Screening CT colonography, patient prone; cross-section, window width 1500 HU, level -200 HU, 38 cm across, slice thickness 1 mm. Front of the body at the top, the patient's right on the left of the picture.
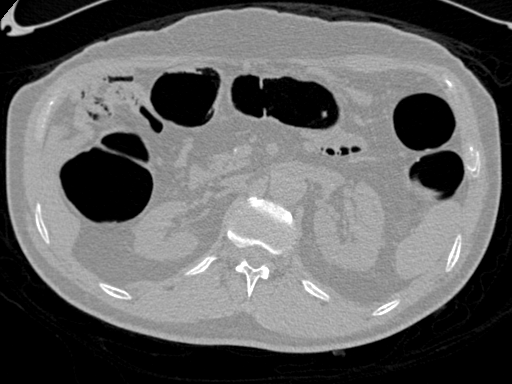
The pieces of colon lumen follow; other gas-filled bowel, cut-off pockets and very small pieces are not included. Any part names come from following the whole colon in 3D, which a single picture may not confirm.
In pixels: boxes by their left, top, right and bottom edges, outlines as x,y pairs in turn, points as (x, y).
Height: about 11 cm above the top of the iliac crests. 6 separate pieces of colon lumen.
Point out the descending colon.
On the patient's left, outline (444,151,456,154,461,160,463,170,461,180,453,193,446,197,442,197,444,193,442,190,424,185,416,173,412,177,410,176,412,166,419,162,421,158), 2.8 cm wide, no fluid.
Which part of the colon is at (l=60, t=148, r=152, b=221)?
Upper cecum or lowest ascending colon, 5.0 cm wide, gas-filled, no fluid.
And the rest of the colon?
Hepatic flexure, on the patient's right, outline (116,133,132,134,137,136,146,151,147,159,144,160,113,149,102,142,102,139,104,137), 1.5 cm wide, gas only.
Transverse colon, on the patient's right, (l=151, t=69, r=218, b=126), 3.7 cm wide, gas-filled, no fluid.
Transverse colon, near the midline, (l=232, t=75, r=337, b=127), 3.4 cm wide, no fluid.
Transverse colon, on the patient's left, (l=394, t=94, r=454, b=149), 4.0 cm wide, no fluid.